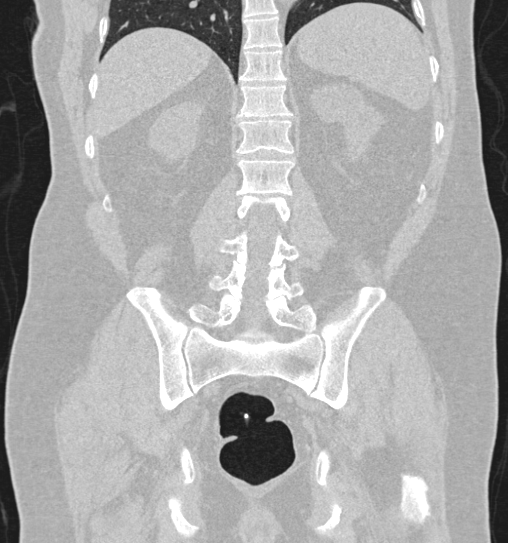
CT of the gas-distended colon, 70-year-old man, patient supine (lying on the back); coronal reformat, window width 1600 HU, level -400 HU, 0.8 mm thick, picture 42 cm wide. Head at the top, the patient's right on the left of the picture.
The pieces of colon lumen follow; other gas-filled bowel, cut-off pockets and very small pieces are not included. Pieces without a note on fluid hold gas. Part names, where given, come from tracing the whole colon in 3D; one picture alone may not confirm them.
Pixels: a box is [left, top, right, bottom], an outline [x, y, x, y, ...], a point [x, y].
One piece of colon lumen.
1. Rectum, across the midline: [220, 393, 294, 484]; 4.6 cm wide.